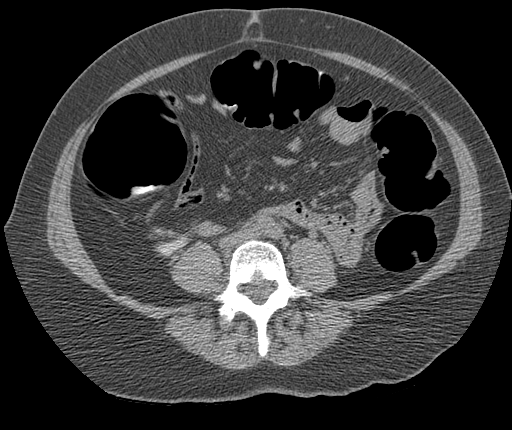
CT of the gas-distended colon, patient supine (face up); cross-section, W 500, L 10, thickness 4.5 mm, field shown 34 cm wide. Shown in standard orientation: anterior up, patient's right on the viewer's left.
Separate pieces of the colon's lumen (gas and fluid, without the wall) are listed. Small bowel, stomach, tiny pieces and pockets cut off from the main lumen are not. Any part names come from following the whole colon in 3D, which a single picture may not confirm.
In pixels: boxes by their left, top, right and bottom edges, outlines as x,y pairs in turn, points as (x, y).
Height: about 1 cm above the iliac crests. Colon lumen: 5 pieces.
| Part | Side | Place | Width | Content |
| --- | --- | --- | --- | --- |
| ascending colon near the cecum | on the patient's right | (l=84, t=95, r=185, b=196) | 4.6 cm | a little fluid, contrast-tagged, about 310 HU, up to 7 mm deep, fluid at (l=131, t=183, r=153, b=193) |
| transverse colon | near the midline | outline (246,53,254,55,249,57,250,66,257,74,264,69,266,62,271,65,270,110,266,115,268,123,261,126,247,125,247,114,241,120,235,118,234,114,240,104,224,102,217,83,212,79,218,67) | 2.7 cm | gas only |
| transverse colon | on the patient's left | outline (280,61,285,61,287,66,296,64,304,69,313,69,316,91,319,95,323,76,331,85,330,95,306,117,302,117,302,109,299,106,292,108,289,112,295,121,284,126,275,123) | 2.5 cm | gas only |
| transverse colon | on the patient's left | outline (392,113,402,113,403,119,418,118,429,134,434,154,419,172,427,182,432,182,439,172,448,188,432,206,403,209,388,197,386,182,389,176,381,170,379,162,392,150,384,143,379,147,373,133) | 2.7 cm | no fluid |
| descending colon | on the patient's left | (l=376, t=216, r=435, b=269) | 2.2 cm | gas only |